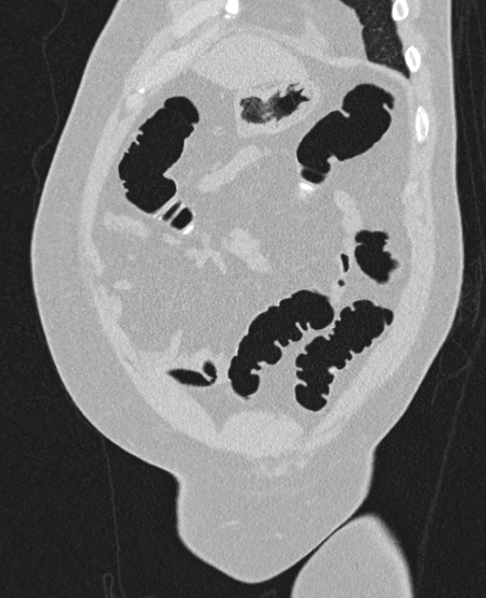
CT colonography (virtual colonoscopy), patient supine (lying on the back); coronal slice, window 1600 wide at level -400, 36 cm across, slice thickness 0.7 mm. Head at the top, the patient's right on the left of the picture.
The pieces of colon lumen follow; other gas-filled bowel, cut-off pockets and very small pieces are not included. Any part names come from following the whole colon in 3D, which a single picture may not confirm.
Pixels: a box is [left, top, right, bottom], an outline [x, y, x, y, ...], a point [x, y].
The open lumen of the colon shows in 6 places.
1. Transverse colon, on the patient's right: outline [175, 97, 187, 99, 198, 118, 190, 124, 192, 130, 183, 139, 179, 156, 161, 174, 173, 182, 173, 195, 149, 212, 127, 197, 129, 189, 121, 179, 119, 165, 132, 143, 140, 144, 137, 137, 144, 132, 140, 128, 165, 108, 168, 99]; 3.1 cm wide; gas-filled, no fluid.
2. Transverse colon, on the patient's right: [172, 209, 191, 228]; 0.9 cm wide; gas, with bright residue at its wall.
3. Sigmoid colon, near the midline: outline [301, 290, 325, 297, 332, 310, 331, 321, 321, 328, 314, 328, 307, 321, 306, 329, 296, 321, 294, 325, 301, 333, 300, 338, 288, 338, 285, 345, 275, 339, 272, 342, 279, 348, 279, 358, 272, 364, 264, 359, 257, 360, 256, 365, 260, 368, 249, 370, 250, 374, 258, 376, 257, 386, 252, 393, 241, 395, 229, 377, 231, 362, 238, 355, 240, 343, 260, 314, 279, 307, 282, 300, 290, 299]; 2.5 cm wide; no fluid.
4. Sigmoid-descending junction, on the patient's left: outline [364, 300, 390, 311, 391, 321, 388, 324, 384, 318, 382, 330, 360, 352, 349, 349, 351, 357, 343, 360, 341, 368, 335, 365, 327, 368, 332, 379, 326, 385, 327, 394, 320, 394, 325, 400, 323, 406, 316, 410, 303, 406, 295, 389, 297, 385, 306, 387, 308, 384, 298, 377, 297, 372, 303, 370, 297, 366, 298, 356, 306, 355, 306, 346, 318, 337, 329, 341, 329, 336, 335, 333, 336, 321, 342, 318, 341, 312, 345, 308, 355, 311, 354, 302]; 2.7 cm wide; no fluid.
5. Splenic flexure running into the transverse colon, on the patient's left: outline [359, 85, 373, 85, 391, 97, 390, 108, 386, 102, 381, 105, 389, 115, 387, 128, 363, 152, 343, 159, 332, 153, 325, 160, 329, 166, 326, 172, 320, 173, 323, 176, 320, 181, 306, 179, 302, 172, 308, 168, 297, 155, 300, 143, 331, 112, 338, 111, 348, 118, 350, 113, 343, 109, 344, 99]; 3.0 cm wide; no fluid.
6. Descending colon, on the patient's left: [355, 231, 394, 281]; 2.0 cm wide; gas only.